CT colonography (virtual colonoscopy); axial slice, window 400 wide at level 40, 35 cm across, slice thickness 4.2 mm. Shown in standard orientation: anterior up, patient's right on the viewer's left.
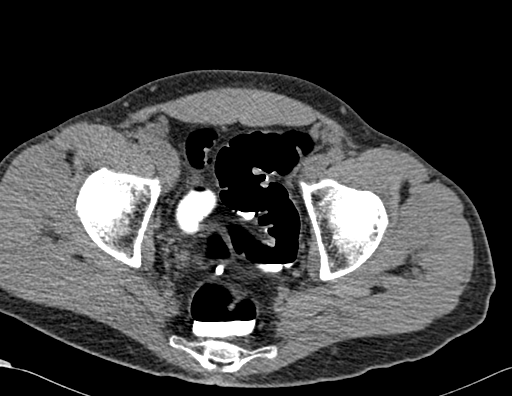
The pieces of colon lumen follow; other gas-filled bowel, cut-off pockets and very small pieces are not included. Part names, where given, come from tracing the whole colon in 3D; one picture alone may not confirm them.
Boxes give (left top right bottom), outlines (x y x y ...) and points (x y), in pixels.
Patient supine (face up): fluid settles along the back wall.
The slice lies about 12 cm below the top of the iliac crests. The open lumen of the colon shows in 2 places.
1. Rectum, near the midline: (192 287 253 336); 2.3 cm wide; fluid fills about 45%, contrast-tagged, about 840 HU, up to 13 mm deep, fluid at (194 318 253 336).
2. Sigmoid colon, near the midline: outline (255 133 281 138 301 135 308 143 306 149 294 143 297 156 286 172 275 167 270 171 257 165 250 167 253 176 264 176 258 182 260 188 267 190 271 183 280 185 297 214 292 264 277 270 262 267 259 259 244 247 237 249 233 243 233 234 238 231 256 245 274 249 277 238 269 229 275 224 259 222 269 210 257 209 249 218 237 213 222 200 221 192 230 187 221 185 216 172 220 151 230 149 232 140); 2.4 cm wide; 5% of it is fluid, contrast-tagged, about 570 HU, up to 7 mm deep, fluid at (235 208 254 218) and (259 261 292 270).
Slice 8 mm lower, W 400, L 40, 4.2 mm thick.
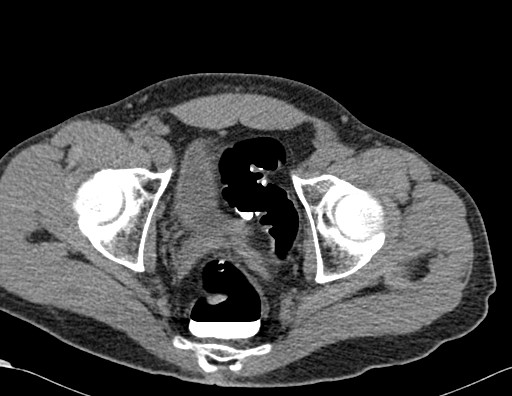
Colon lumen: 2 pieces.
1. Rectum, near the midline: outline (215 262 217 273 222 274 226 270 224 266 219 266 228 264 256 295 258 326 252 335 201 337 192 332 192 313 198 305 216 307 231 296 227 289 212 287 208 283 207 270); 2.7 cm wide; about 35% fluid, tagged bright, near 920 HU, up to 14 mm deep, fluid at (191 318 258 338).
2. Sigmoid colon, near the midline: outline (260 139 276 143 282 155 275 156 274 167 251 161 248 170 251 174 260 174 254 181 257 185 266 188 269 184 283 191 296 213 293 238 283 251 277 249 277 239 270 232 274 224 261 220 269 213 267 209 259 209 257 214 245 218 224 193 230 186 223 180 224 157 241 144); 2.1 cm wide; under 5% fluid, tagged (820 HU), up to 7 mm deep, fluid at (238 209 258 218).
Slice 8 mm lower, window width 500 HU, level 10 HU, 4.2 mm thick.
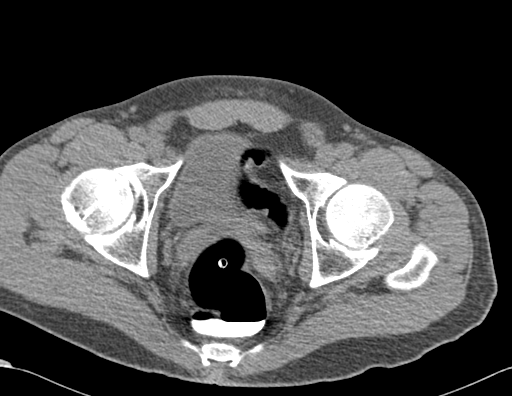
3 separate pieces of colon lumen.
1. Rectum, near the midline: outline (227 242 240 250 241 258 236 268 256 282 263 298 264 322 252 334 222 336 223 310 216 305 201 303 191 285 193 270 201 257); 3.3 cm wide; fluid fills about 15%, tagged (950 HU), up to 13 mm deep, fluid at (221 318 264 336).
2. Rectum: (194 315 211 334); 1.1 cm wide; fluid fills about 90%, contrast-tagged, about 870 HU, up to 12 mm deep, fluid at (194 318 211 334).
3. Sigmoid colon, near the midline: outline (254 188 258 191 263 192 264 196 269 197 274 201 274 204 278 208 277 214 275 214 272 211 272 206 258 205 250 201 249 198 251 196 248 190); 0.9 cm wide; gas-filled, no fluid.